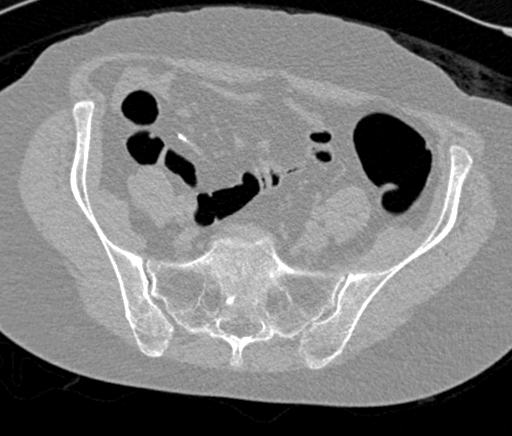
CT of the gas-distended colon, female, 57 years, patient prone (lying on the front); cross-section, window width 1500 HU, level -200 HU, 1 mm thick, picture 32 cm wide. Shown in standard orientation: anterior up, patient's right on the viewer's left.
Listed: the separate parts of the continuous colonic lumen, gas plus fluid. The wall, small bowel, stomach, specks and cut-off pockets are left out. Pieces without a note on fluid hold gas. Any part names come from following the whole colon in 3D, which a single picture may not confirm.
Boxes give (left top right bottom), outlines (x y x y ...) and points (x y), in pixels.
Level: about 5 cm below the iliac crests. The open lumen of the colon shows in one place.
1. Junction of the sigmoid and descending colon, on the patient's left: (354 114 430 212); 3.8 cm wide.